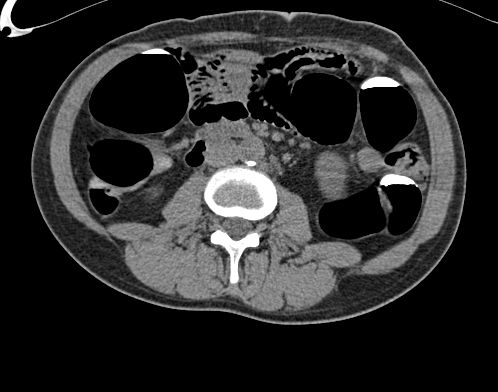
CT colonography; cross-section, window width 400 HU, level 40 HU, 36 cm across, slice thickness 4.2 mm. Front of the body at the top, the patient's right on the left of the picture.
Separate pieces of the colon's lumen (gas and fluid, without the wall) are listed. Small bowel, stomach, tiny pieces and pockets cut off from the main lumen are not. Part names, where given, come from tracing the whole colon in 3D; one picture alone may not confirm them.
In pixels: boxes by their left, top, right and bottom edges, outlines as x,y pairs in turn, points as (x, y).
Patient prone (lying on the front): fluid settles along the anterior wall.
Level: about 3 cm above the iliac crests. 6 separate pieces of colon lumen.
1. Ascending colon, on the patient's right: (l=91, t=50, r=186, b=131); 5.5 cm wide; a little fluid, tagged bright, near 970 HU, up to 4 mm deep, fluid at (l=144, t=50, r=167, b=54).
2. Cecum, on the patient's right: (l=92, t=142, r=150, b=184); 3.0 cm wide; gas only.
3. Transverse colon, on the patient's left: (l=268, t=75, r=354, b=142); 4.5 cm wide; filled with gas.
4. Descending colon, on the patient's left: (l=321, t=190, r=381, b=236); 2.8 cm wide; filled with gas.
5. Transverse colon, on the patient's left: (l=361, t=77, r=414, b=148); 3.8 cm wide; about 10% fluid, tagged bright, near 1130 HU, up to 10 mm deep, fluid at (l=362, t=77, r=398, b=90).
6. Descending colon, on the patient's left: outline (391,174,410,179,419,193,419,204,415,216,409,226,400,231,392,229,393,221,399,215,399,212,392,201,387,186,382,183,383,178); 2.0 cm wide; 20% of it is fluid, tagged (1100 HU), up to 10 mm deep, fluid at (l=382, t=174, r=414, b=187).
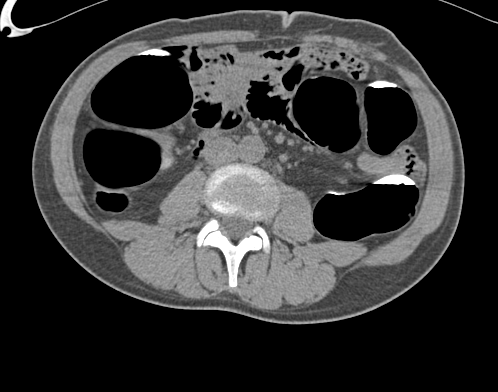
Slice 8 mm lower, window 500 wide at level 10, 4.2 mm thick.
The open lumen of the colon shows in 5 places.
1. Cecum, on the patient's right: (l=85, t=132, r=158, b=184); 3.8 cm wide; filled with gas.
2. Ascending colon, on the patient's right: (l=92, t=50, r=191, b=126); 5.0 cm wide; a little fluid, tagged bright, near 710 HU, up to 6 mm deep, fluid at (l=139, t=50, r=167, b=57).
3. Transverse colon, on the patient's left: (l=294, t=78, r=357, b=150); 4.0 cm wide; gas only.
4. Descending colon, on the patient's left: (l=314, t=175, r=417, b=239); 3.5 cm wide; 5% of it is fluid, tagged (1080 HU), up to 9 mm deep, fluid at (l=374, t=175, r=413, b=186).
5. Transverse colon, on the patient's left: (l=366, t=82, r=415, b=152); 3.3 cm wide; 5% of it is fluid, contrast-tagged, about 1080 HU, up to 6 mm deep, fluid at (l=371, t=82, r=395, b=89).
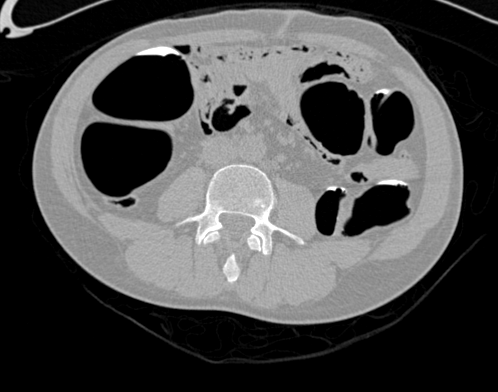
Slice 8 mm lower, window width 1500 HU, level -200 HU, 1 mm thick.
The open lumen of the colon shows in 6 places.
1. Cecum, on the patient's right: (l=81, t=123, r=171, b=195); 4.9 cm wide; no fluid.
2. Ascending colon, on the patient's right: (l=93, t=47, r=192, b=120); 5.1 cm wide; about 5% fluid, contrast-tagged, about 1120 HU, up to 7 mm deep, fluid at (l=136, t=47, r=177, b=56).
3. Transverse colon, on the patient's left: (l=301, t=82, r=363, b=154); 4.1 cm wide; filled with gas.
4. Descending colon, on the patient's left: (l=316, t=189, r=343, b=234); 1.6 cm wide; gas, with bright residue at its wall.
5. Descending colon, on the patient's left: outline (387,180,405,183,408,195,404,204,408,212,398,219,386,224,372,225,357,234,343,233,353,215,356,199,377,186,380,181); 2.9 cm wide; 5% of it is fluid, tagged bright, near 760 HU, up to 5 mm deep, fluid at (l=378, t=180, r=405, b=186).
6. Transverse colon, on the patient's left: (l=371, t=89, r=413, b=154); 2.9 cm wide; a little fluid, contrast-tagged, about 610 HU, up to 5 mm deep, fluid at (l=376, t=89, r=390, b=95).